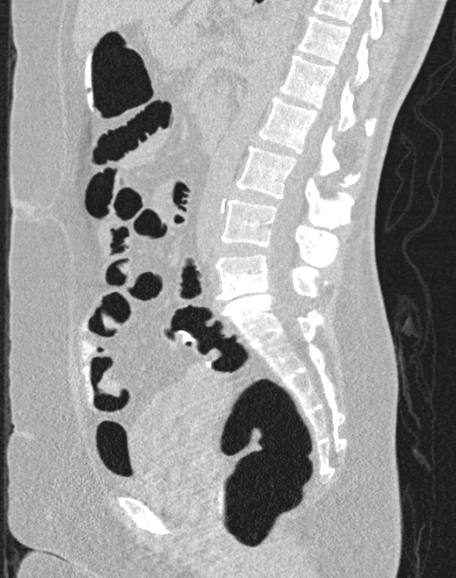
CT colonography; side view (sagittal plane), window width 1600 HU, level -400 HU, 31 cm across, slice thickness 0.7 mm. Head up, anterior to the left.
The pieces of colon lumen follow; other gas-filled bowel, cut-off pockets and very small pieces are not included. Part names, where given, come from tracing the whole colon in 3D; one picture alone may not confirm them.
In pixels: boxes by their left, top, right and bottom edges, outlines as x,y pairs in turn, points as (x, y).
Position: prone, as the fluid layers on the front side.
The plane lies in the midline. The open lumen of the colon shows in 4 places.
1. Transverse colon: (l=85, t=33, r=152, b=116); 4.2 cm wide; about 10% fluid, contrast-tagged, about 520 HU, up to 7 mm deep, fluid at (l=85, t=53, r=94, b=108).
2. Sigmoid colon: (l=97, t=421, r=131, b=476); 2.0 cm wide; gas only.
3. Sigmoid colon: outline (188,306,207,309,210,316,203,322,204,325,212,327,215,322,219,322,219,333,223,335,222,338,235,337,234,341,246,354,246,358,239,367,231,371,215,369,213,363,223,355,222,352,212,347,203,354,199,350,198,338,189,330,177,329,170,333,172,336,167,334,172,328,173,316,178,309); 1.7 cm wide; gas, with bright residue at its wall.
4. Rectum near the sigmoid colon: (l=222, t=379, r=311, b=546); 4.5 cm wide; gas-filled, no fluid.